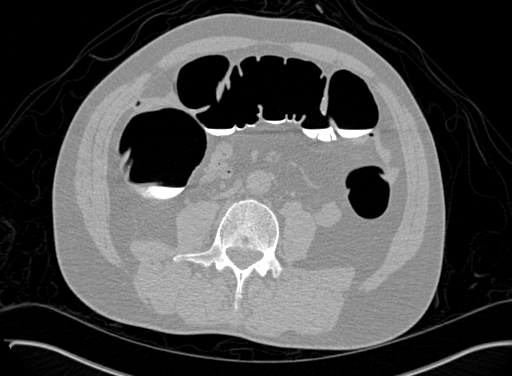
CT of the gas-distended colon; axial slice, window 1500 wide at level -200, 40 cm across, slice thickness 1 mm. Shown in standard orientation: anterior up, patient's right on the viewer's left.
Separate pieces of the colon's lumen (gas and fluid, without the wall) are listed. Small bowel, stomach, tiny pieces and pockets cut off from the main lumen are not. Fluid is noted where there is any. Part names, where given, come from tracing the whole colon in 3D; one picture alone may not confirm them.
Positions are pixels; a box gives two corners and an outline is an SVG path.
The fluid lies against the back wall of the bowel, so the patient is supine (face up).
Height: about 4 cm above the top of the iliac crests. 3 separate pieces of colon lumen.
| Part | Side | Place | Width | Content |
| --- | --- | --- | --- | --- |
| ascending colon | on the patient's right | x1=120 y1=108 x2=205 y2=199 | 5.5 cm | fluid fills about 10%, tagged (950 HU), up to 14 mm deep, fluid at x1=133 y1=182 x2=183 y2=199 |
| transverse colon | across the midline | x1=177 y1=55 x2=377 y2=140 | 4.0 cm | about 5% fluid, tagged (1220 HU), up to 12 mm deep, fluid at x1=206 y1=123 x2=253 y2=135 and x1=303 y1=126 x2=371 y2=140 |
| descending colon | on the patient's left | x1=346 y1=166 x2=388 y2=217 | 3.0 cm | gas |